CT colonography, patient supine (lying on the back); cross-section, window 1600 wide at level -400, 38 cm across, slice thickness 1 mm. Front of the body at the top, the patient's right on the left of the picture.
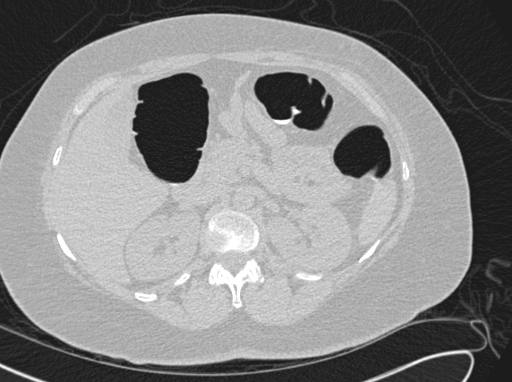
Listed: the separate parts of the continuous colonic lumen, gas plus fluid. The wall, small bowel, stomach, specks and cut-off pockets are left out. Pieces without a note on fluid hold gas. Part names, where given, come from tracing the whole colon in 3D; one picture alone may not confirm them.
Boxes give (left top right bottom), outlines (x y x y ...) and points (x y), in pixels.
Level: about 11 cm above the top of the iliac crests. 3 separate pieces of colon lumen.
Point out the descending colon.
On the patient's left, (334 126 389 177), 3.1 cm wide.
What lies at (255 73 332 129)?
Transverse colon, 2.8 cm wide, gas-filled; some tagged residue lies along the wall.
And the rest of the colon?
Hepatic flexure, on the patient's right, (133 73 207 181), 5.2 cm wide.